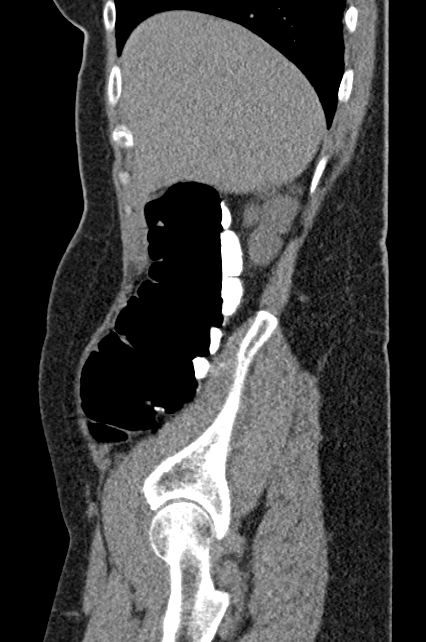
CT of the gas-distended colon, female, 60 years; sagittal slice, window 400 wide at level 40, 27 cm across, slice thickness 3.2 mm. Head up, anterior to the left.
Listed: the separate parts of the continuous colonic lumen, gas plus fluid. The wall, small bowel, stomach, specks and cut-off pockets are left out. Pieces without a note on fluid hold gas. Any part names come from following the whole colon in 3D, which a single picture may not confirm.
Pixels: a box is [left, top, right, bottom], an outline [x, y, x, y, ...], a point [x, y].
Position: supine, as the fluid layers on the back side.
The plane lies 8 cm right of the midline. 2 separate pieces of colon lumen.
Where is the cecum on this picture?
Stretch from the hepatic flexure to the cecum, outline [188, 184, 223, 197, 227, 228, 241, 252, 239, 303, 224, 315, 194, 394, 174, 409, 143, 399, 152, 422, 133, 429, 91, 417, 85, 408, 99, 411, 100, 406, 82, 396, 87, 362, 93, 352, 100, 355, 101, 343, 113, 333, 138, 351, 127, 333, 117, 330, 117, 321, 132, 297, 143, 300, 139, 290, 145, 282, 146, 289, 163, 284, 150, 274, 165, 257, 152, 258, 149, 234, 166, 224, 161, 218, 150, 224, 147, 206], 5.4 cm wide, fluid fills about 15%, tagged (590 HU), fluid at outline [217, 195, 223, 197, 223, 204, 230, 215, 227, 228, 237, 237, 240, 247, 242, 265, 236, 276, 240, 281, 241, 294, 234, 311, 224, 315, 225, 324, 217, 330, 214, 350, 203, 358, 209, 362, 204, 374, 198, 378, 197, 384, 192, 384, 193, 372, 188, 360, 193, 353, 203, 355, 206, 352, 209, 341, 207, 325, 212, 323, 218, 326, 221, 322, 217, 306, 222, 299, 218, 298, 220, 251, 217, 232, 222, 229, 219, 224, 221, 210]; [94, 426, 124, 439], 0.6 cm wide.